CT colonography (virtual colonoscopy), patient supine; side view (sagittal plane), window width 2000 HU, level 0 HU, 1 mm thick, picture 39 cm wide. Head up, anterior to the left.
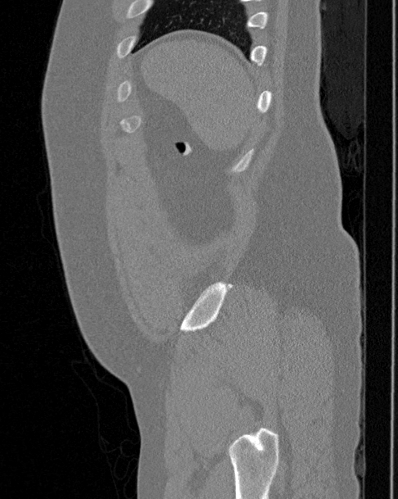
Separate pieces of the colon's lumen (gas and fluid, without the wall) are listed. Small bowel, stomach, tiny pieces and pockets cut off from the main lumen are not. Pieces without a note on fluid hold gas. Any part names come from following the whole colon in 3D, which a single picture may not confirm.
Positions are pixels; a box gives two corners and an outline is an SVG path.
The plane lies 13 cm left of the midline. Colon lumen: one piece.
1. Descending colon: x1=176 y1=143 x2=190 y2=153; 0.9 cm wide; 40% of it is fluid, tagged (490 HU), up to 7 mm deep, fluid at x1=184 y1=143 x2=190 y2=152.